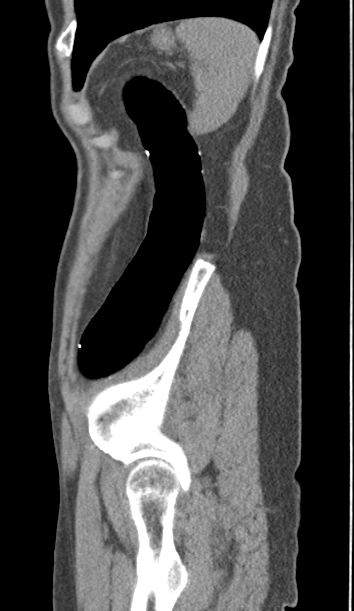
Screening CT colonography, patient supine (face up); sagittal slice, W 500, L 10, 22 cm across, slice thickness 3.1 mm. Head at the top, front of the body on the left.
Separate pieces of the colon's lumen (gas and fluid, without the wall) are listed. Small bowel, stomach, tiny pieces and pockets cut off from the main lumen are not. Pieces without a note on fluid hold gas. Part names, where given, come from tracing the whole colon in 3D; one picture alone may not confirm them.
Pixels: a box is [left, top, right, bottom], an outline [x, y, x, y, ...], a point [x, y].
The plane lies 10 cm left of the midline. Colon lumen: one piece.
1. Descending colon near the sigmoid colon: outline [136, 81, 153, 82, 178, 104, 198, 159, 203, 212, 195, 249, 153, 332, 124, 363, 107, 372, 91, 373, 81, 363, 84, 335, 144, 243, 158, 192, 151, 152, 127, 103, 128, 90]; 3.5 cm wide.